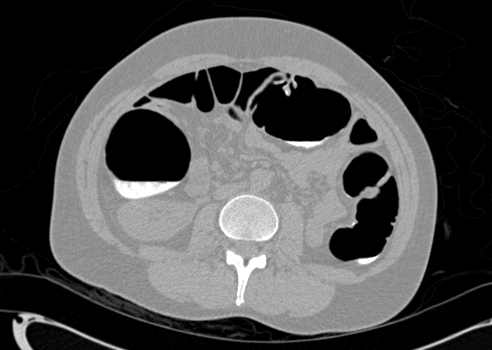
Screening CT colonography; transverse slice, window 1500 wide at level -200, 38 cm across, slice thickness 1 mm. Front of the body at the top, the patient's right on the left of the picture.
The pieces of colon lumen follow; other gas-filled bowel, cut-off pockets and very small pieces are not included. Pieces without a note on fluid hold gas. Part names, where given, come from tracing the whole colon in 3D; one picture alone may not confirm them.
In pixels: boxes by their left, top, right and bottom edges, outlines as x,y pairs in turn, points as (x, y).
Position: supine (lying on the back), as the fluid layers on the posterior side.
Height: about 5 cm above the top of the iliac crests. 4 separate pieces of colon lumen.
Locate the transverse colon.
On the patient's left, (l=251, t=76, r=350, b=146), 4.3 cm wide, 5% of it is fluid, contrast-tagged, about 730 HU, up to 6 mm deep, fluid at (l=285, t=139, r=323, b=146).
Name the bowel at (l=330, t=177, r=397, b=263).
Descending colon, 2.9 cm wide, fluid fills about 5%, tagged bright, near 840 HU, up to 8 mm deep, fluid at (l=356, t=254, r=377, b=263).
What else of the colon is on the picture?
Ascending colon, on the patient's right, (l=106, t=109, r=189, b=198), 6.1 cm wide, about 15% fluid, tagged (600 HU), up to 16 mm deep, fluid at (l=115, t=178, r=179, b=198).
Descending colon, on the patient's left, outline (364,153,372,153,379,156,385,162,387,168,374,185,366,185,356,195,352,196,345,190,344,172,353,159), 2.4 cm wide.